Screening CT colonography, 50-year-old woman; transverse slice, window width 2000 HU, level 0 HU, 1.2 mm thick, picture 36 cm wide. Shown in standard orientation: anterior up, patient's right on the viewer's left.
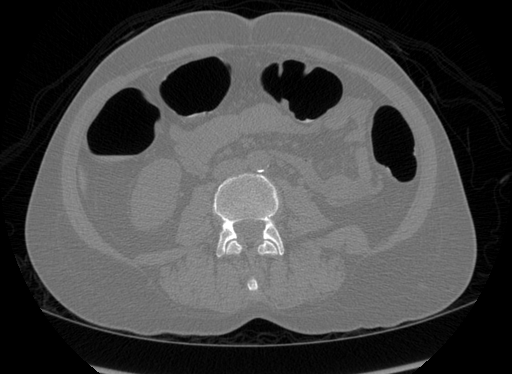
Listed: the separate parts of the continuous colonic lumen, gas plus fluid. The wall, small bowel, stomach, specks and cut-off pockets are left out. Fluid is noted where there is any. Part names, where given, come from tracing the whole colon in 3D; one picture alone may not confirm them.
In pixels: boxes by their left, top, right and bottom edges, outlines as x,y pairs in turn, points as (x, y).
Patient supine (lying on the back): fluid settles along the back wall.
The slice lies about 3 cm above the top of the iliac crests. Colon lumen: 4 pieces.
Cecum near the ascending colon, on the patient's right, at (l=87, t=88, r=159, b=162): 3.9 cm wide, 5% of it is fluid, not tagged, about 30 HU, up to 6 mm deep, fluid at (l=94, t=154, r=128, b=162). Transverse colon, on the patient's right, at (l=160, t=57, r=229, b=114): 3.5 cm wide. Transverse colon, on the patient's left, at outline (290,60,303,64,304,76,320,68,333,74,340,82,339,99,314,118,297,117,286,98,282,96,278,100,264,87,264,71,275,64,277,76,280,77,284,62): 3.0 cm wide. Descending colon, on the patient's left, at (l=372, t=106, r=415, b=180): 2.8 cm wide.